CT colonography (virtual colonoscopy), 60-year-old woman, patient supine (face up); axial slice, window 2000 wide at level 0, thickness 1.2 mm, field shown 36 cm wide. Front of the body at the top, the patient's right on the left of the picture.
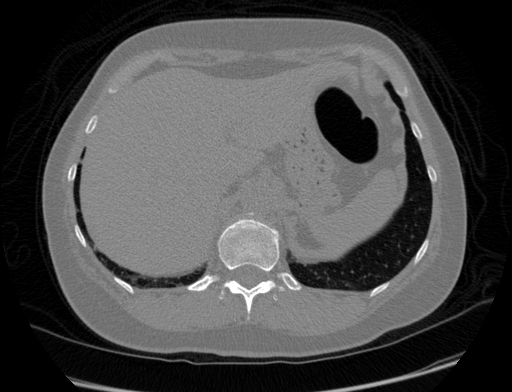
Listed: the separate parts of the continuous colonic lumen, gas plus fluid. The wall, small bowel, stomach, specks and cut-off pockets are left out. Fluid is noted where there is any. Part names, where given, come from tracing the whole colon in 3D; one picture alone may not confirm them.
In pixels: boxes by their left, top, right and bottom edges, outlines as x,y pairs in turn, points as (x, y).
Level: about 15 cm above the iliac crests. One piece of colon lumen.
1. Left colic (splenic) flexure, on the patient's left: (l=316, t=88, r=376, b=162); 3.0 cm wide.